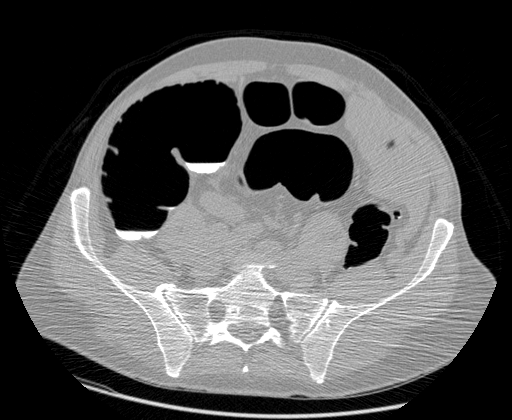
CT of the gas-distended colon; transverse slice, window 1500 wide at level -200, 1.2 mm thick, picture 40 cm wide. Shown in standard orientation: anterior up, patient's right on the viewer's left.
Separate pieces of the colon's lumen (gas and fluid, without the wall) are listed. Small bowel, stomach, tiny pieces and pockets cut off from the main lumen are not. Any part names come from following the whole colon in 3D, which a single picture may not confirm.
In pixels: boxes by their left, top, right and bottom edges, outlines as x,y pairs in turn, points as (x, y).
The fluid lies against the back wall of the bowel, so the patient is supine (lying on the back).
Height: about 5 cm below the iliac crests. Colon lumen: 5 pieces.
Stretch from the ascending colon to the cecum, on the patient's right, at outline (209,80,231,89,239,110,240,130,225,163,210,172,195,171,188,167,179,148,173,146,169,152,188,177,185,196,175,205,155,207,166,211,156,233,136,239,121,237,109,207,113,200,104,193,102,184,102,176,108,174,102,168,107,150,116,156,119,153,109,143,114,127,122,122,123,114,132,105,155,91): 5.7 cm wide, 5% of it is fluid, tagged bright, near 1160 HU, up to 10 mm deep, fluid at (l=187, t=160, r=225, b=172) and (l=117, t=229, r=156, b=239). Sigmoid colon, near the midline, at (l=244, t=82, r=290, b=125): 3.3 cm wide, filled with gas. Sigmoid colon, on the patient's left, at (l=244, t=130, r=352, b=200): 4.8 cm wide, no fluid. Sigmoid colon, on the patient's left, at (l=292, t=82, r=344, b=124): 3.0 cm wide, gas only. Sigmoid-descending junction, on the patient's left, at outline (368,205,373,205,389,216,388,224,382,223,380,225,383,230,387,231,386,239,376,256,346,267,344,265,347,263,345,261,349,246,358,246,358,243,349,235,350,226,354,222,352,216,359,208): 2.4 cm wide, no fluid.